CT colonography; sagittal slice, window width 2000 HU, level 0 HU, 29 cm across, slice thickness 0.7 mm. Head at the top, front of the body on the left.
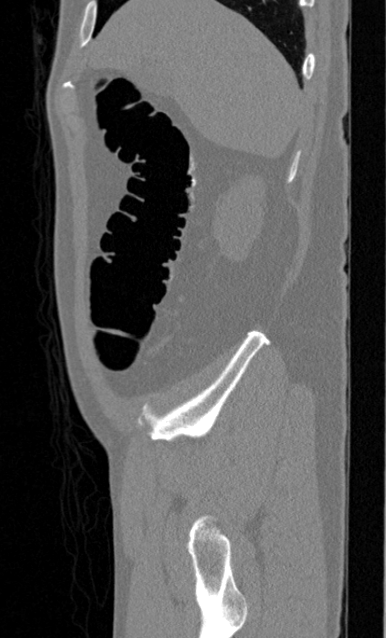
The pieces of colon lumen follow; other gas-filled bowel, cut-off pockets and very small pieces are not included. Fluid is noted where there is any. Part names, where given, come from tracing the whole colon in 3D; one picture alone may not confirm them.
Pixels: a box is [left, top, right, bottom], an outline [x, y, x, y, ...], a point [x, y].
Patient supine (lying on the back): fluid settles along the back wall.
The plane lies 10 cm right of the midline. Colon lumen: 2 pieces.
| Part | Place | Width | Content |
| --- | --- | --- | --- |
| colon | outline [116, 79, 131, 83, 140, 96, 122, 110, 147, 102, 153, 109, 148, 116, 161, 112, 180, 131, 196, 182, 183, 190, 192, 194, 193, 210, 176, 214, 184, 219, 176, 227, 180, 235, 172, 236, 180, 245, 174, 259, 160, 264, 168, 269, 161, 280, 165, 291, 151, 305, 153, 318, 139, 338, 97, 326, 91, 317, 92, 263, 101, 256, 110, 264, 109, 255, 116, 254, 100, 243, 105, 233, 112, 234, 108, 221, 115, 212, 138, 219, 120, 209, 126, 195, 145, 201, 127, 184, 130, 178, 146, 180, 132, 169, 146, 159, 137, 152, 132, 161, 121, 160, 122, 148, 110, 150, 107, 129, 98, 122, 96, 96] | 4.7 cm | under 5% fluid, tagged bright, near 280 HU, fluid at [186, 155, 196, 187] and [187, 193, 193, 210] |
| colon | [94, 331, 138, 370] | 2.5 cm | gas |